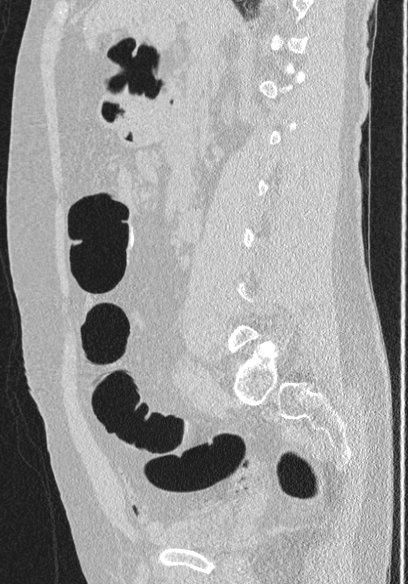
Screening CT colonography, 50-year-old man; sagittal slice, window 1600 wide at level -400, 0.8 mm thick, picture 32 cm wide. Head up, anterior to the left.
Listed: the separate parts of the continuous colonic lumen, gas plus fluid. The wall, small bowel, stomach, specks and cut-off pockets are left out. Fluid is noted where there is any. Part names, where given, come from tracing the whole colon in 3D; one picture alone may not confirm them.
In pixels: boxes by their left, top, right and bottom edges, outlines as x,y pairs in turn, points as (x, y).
Patient supine (face up): fluid settles along the posterior wall.
The plane lies 3 cm right of the midline. Colon lumen: 6 pieces.
1. Loop of colon: (l=68, t=194, r=133, b=292); 4.2 cm wide; fluid fills about 5%, tagged (270 HU), up to 6 mm deep, fluid at (l=126, t=221, r=133, b=249) and (l=126, t=254, r=130, b=262).
2. Loop of colon: (l=81, t=303, r=129, b=363); 3.5 cm wide.
3. Loop of colon: outline (116,371,124,372,135,385,139,397,133,411,145,404,144,421,152,413,182,420,180,443,174,448,152,452,137,447,134,442,119,438,115,431,108,431,97,417,92,404,94,391); 3.3 cm wide.
4. Loop of colon: outline (126,39,132,39,135,44,130,52,132,57,137,54,142,45,153,48,158,56,155,67,152,65,150,70,153,78,157,82,160,81,161,84,153,97,146,95,144,91,141,93,131,91,127,81,118,90,114,91,110,88,111,79,121,75,125,69,112,59,108,52); 2.1 cm wide.
5. Loop of colon: outline (220,434,236,435,244,445,239,463,220,480,189,491,167,490,149,480,145,468,151,460,169,455,180,458,184,452,197,446,212,445,214,437); 3.2 cm wide.
6. Loop of colon: (l=278, t=454, r=315, b=497); 2.5 cm wide.